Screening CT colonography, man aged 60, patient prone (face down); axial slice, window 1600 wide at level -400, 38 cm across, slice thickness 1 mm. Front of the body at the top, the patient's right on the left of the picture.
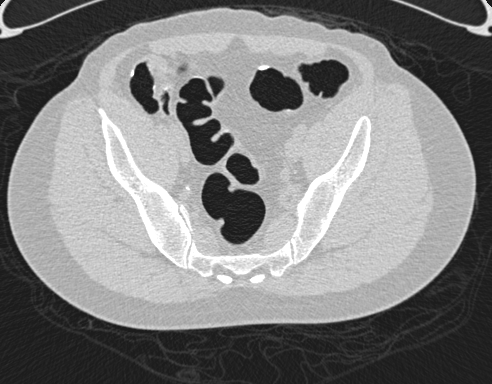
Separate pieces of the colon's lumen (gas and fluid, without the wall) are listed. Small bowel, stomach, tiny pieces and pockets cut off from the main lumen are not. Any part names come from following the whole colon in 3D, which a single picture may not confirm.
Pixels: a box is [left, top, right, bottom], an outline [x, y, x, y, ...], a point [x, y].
Height: about 9 cm below the iliac crests. Colon lumen: 6 pieces.
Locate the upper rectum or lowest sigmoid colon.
Near the midline, outline [216, 173, 226, 178, 229, 183, 226, 188, 229, 192, 251, 192, 263, 203, 264, 213, 259, 226, 242, 242, 235, 243, 226, 239, 221, 231, 225, 223, 224, 218, 214, 218, 203, 204, 202, 193, 206, 180], 3.2 cm wide, gas only.
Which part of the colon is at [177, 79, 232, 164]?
Sigmoid colon, 1.8 cm wide, no fluid.
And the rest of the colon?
Sigmoid colon, on the patient's right, [208, 77, 222, 95], 0.9 cm wide, gas only.
Sigmoid colon, near the midline, [226, 154, 258, 183], 1.6 cm wide, no fluid.
Sigmoid colon, near the midline, [250, 68, 302, 110], 2.8 cm wide, gas, with bright residue at its wall.
Sigmoid colon near the descending colon, on the patient's left, [299, 60, 347, 96], 2.3 cm wide, no fluid.